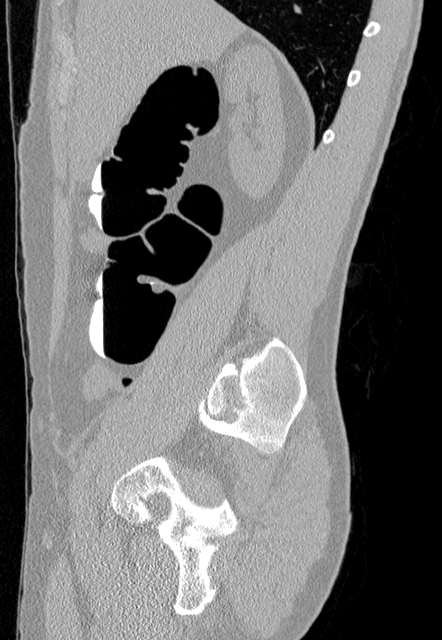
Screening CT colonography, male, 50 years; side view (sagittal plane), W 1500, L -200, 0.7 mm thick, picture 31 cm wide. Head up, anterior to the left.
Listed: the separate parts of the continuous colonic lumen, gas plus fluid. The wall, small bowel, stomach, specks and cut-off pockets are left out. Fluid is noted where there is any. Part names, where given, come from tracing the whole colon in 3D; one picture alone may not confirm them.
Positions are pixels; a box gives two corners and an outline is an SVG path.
Position: prone (lying on the front), as the fluid layers on the front side.
The plane lies 6 cm right of the midline. The open lumen of the colon shows in 3 places.
1. Transverse colon running into the hepatic flexure: outline M178 66L190 67L195 76L201 67L211 75L218 96L217 118L203 134H198V126L186 122L184 127L192 137L179 140L188 148L187 159L178 162L182 168L180 175L175 177L174 184L162 190L152 186L145 189L148 195L164 197L162 211L136 232L108 234L99 227L88 204L95 194V168L111 159L123 160L114 153L122 129L151 84L165 71Z; 4.2 cm wide; fluid fills about 5%, contrast-tagged, about 1320 HU, up to 13 mm deep, fluid at x1=88 y1=165 x2=105 y2=229.
2. Stretch from the ascending colon to the cecum: outline M171 213L206 236L210 248L184 282L173 284L144 273L136 276V281L149 284L153 293L168 291L174 297L164 329L146 357L124 363L101 356L92 344L90 324L99 299V276L111 266L110 262L117 261L108 256L109 246L139 236L147 250L155 254L146 237L147 229Z; 5.0 cm wide; 10% of it is fluid, tagged (1150 HU), up to 12 mm deep, fluid at x1=90 y1=273 x2=106 y2=356.
3. Ascending colon: x1=178 y1=185 x2=222 y2=234; 2.6 cm wide.